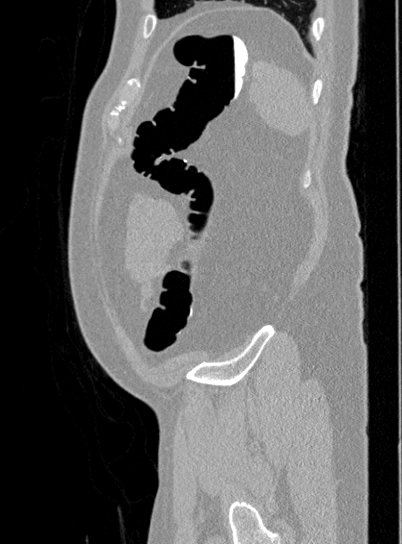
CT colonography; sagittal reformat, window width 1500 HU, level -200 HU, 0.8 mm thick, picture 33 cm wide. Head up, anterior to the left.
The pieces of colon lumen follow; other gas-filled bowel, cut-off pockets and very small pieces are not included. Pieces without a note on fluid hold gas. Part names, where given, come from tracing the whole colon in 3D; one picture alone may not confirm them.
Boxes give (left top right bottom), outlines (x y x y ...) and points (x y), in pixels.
The fluid lies against the posterior wall of the bowel, so the patient is supine (face up).
The plane lies 12 cm left of the midline. 3 separate pieces of colon lumen.
1. Descending colon running into the left colic (splenic) flexure: outline (191 36 237 37 247 53 237 96 185 148 170 147 153 161 155 166 173 158 183 161 185 170 193 166 202 173 212 191 205 212 191 208 193 187 172 192 150 172 139 172 132 158 138 127 146 121 155 127 159 111 175 111 185 81 197 82 191 68 206 67 196 60 186 65 175 56 175 44); 3.5 cm wide; fluid fills about 5%, contrast-tagged, about 910 HU, up to 13 mm deep, fluid at (232 37 247 98).
2. Descending colon near the sigmoid colon: outline (171 271 188 276 188 291 191 297 189 310 186 322 174 334 173 342 160 350 153 350 145 344 144 340 154 310 166 308 160 303 160 297 162 292 168 290 163 286 163 282); 2.4 cm wide.
3. Descending colon: (189 213 206 230); 1.1 cm wide.